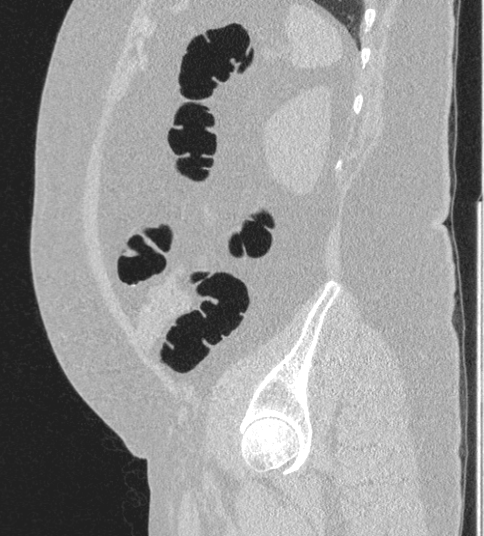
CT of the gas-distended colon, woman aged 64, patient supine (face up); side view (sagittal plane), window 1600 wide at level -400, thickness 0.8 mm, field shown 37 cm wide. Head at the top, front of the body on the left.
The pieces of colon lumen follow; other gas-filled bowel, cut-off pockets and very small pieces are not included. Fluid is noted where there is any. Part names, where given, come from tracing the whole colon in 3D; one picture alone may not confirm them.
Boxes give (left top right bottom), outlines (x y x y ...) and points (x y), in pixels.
The plane lies 9 cm left of the midline. 6 separate pieces of colon lumen.
1. Colonic loop: outline (136 235 141 237 142 242 146 246 151 248 156 254 161 255 165 263 158 273 153 273 144 279 128 283 120 278 118 263 121 256 128 258 140 254 128 244 130 239); 1.9 cm wide.
2. Colonic loop: outline (164 226 167 227 169 230 168 232 170 233 170 242 168 245 169 246 168 249 164 251 152 240 152 238 146 232 149 229 158 229); 1.3 cm wide.
3. Colonic loop: outline (221 273 237 279 245 287 248 302 245 310 238 312 241 319 228 334 221 333 215 343 202 337 201 343 208 349 203 358 190 369 176 370 162 359 165 344 172 350 175 348 167 335 178 325 178 318 186 314 198 311 203 318 207 317 201 308 202 303 206 301 216 306 219 300 200 293 197 288 206 279); 2.3 cm wide.
4. Colonic loop: (169 104 215 179); 2.1 cm wide.
5. Colonic loop: outline (232 24 240 25 248 36 244 55 247 57 252 50 252 54 247 65 241 71 239 67 243 62 230 57 228 61 233 66 232 71 224 81 213 75 210 77 215 83 210 94 199 99 184 95 179 81 183 57 188 53 191 41 201 35 209 44 211 40 207 31); 2.7 cm wide.
6. Colonic loop: outline (259 214 267 214 272 222 271 227 265 224 263 225 270 234 269 247 263 254 252 256 248 254 242 242 241 254 233 254 229 246 233 235 239 235 245 223 247 224 248 221 255 222); 2.1 cm wide.